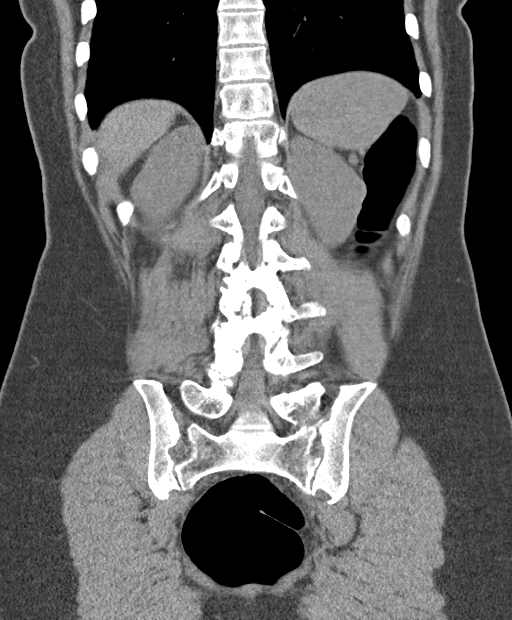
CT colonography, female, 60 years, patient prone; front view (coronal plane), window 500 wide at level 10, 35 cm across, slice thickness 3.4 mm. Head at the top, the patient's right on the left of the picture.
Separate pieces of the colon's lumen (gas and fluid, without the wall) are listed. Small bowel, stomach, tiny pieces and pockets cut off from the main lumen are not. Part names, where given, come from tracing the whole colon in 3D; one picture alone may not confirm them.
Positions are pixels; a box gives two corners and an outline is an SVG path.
The open lumen of the colon shows in 2 places.
Colonic loop, across the midline, at x1=183 y1=477 x2=302 y2=584: 5.5 cm wide, filled with gas. Colonic loop, on the patient's left, at outline M396 120L405 121L413 130L412 168L383 226L361 228L358 219L368 194L364 176L366 158Z: 3.1 cm wide, gas only.